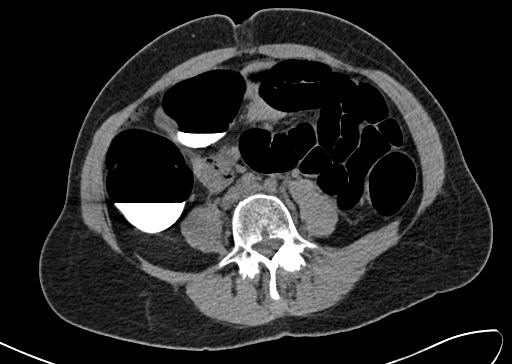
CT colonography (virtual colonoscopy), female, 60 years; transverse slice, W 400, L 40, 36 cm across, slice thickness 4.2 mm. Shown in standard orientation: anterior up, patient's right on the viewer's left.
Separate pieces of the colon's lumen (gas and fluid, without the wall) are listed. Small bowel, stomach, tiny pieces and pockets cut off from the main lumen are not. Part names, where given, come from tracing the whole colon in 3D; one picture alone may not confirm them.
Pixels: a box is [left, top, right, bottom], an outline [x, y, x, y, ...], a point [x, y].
The fluid lies against the back wall of the bowel, so the patient is supine (face up).
The slice lies about 1 cm above the iliac crests. Colon lumen: 3 pieces.
1. Ascending colon, on the patient's right: [107, 131, 190, 231]; 4.8 cm wide; 25% of it is fluid, contrast-tagged, about 780 HU, up to 23 mm deep, fluid at [115, 200, 183, 231].
2. Transverse colon, on the patient's right: [164, 71, 242, 132]; 4.0 cm wide; gas, with bright residue at its wall.
3. Descending colon, on the patient's left: [370, 154, 414, 211]; 2.9 cm wide; filled with gas.